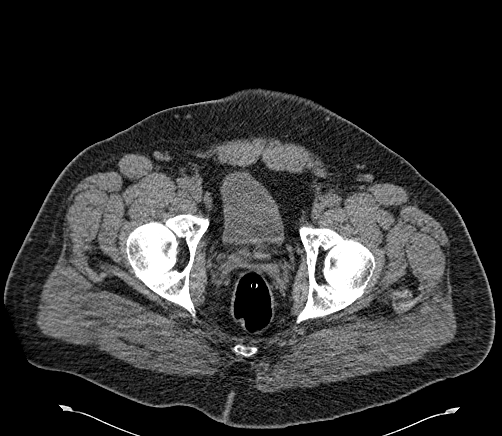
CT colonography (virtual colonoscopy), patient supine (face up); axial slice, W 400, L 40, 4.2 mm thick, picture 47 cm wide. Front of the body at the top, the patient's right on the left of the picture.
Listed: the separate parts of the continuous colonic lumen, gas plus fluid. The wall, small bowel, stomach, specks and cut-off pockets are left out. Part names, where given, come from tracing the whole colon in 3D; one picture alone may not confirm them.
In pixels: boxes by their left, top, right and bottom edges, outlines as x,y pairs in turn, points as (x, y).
Level: about 16 cm below the top of the iliac crests. One piece of colon lumen.
Rectum, near the midline, at (l=235, t=275, r=269, b=330): 3.1 cm wide, no fluid.